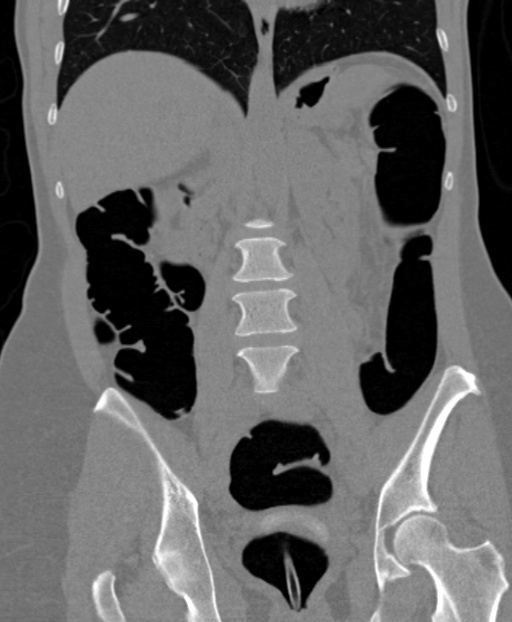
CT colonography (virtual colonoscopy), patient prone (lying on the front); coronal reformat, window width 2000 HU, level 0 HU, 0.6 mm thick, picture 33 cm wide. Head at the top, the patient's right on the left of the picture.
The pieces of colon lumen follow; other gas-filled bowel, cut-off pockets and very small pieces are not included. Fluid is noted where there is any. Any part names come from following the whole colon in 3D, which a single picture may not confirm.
Boxes give (left top right bottom), outlines (x y x y ...) and points (x y), in pixels.
Colon lumen: 5 pieces.
1. Stretch from the hepatic flexure to the upper cecum or lowest ascending colon, on the patient's right: outline (127 189 145 206 140 191 150 191 147 239 135 243 121 232 110 238 141 251 155 278 153 292 164 290 172 304 163 311 184 313 192 333 195 395 189 410 172 411 175 418 119 384 116 374 135 380 115 365 118 352 143 354 147 347 142 339 122 343 120 333 131 324 116 328 107 317 111 310 98 311 96 299 88 297 88 250 77 233 78 216 92 206 105 213 100 200); 3.9 cm wide.
2. Sigmoid colon near the rectum, near the midline: (230 420 330 509); 2.8 cm wide.
3. Rectum: outline (279 532 315 544 326 557 325 570 314 583 303 607 299 577 286 542 281 545 289 602 278 587 251 573 243 562 243 552 251 541); 2.4 cm wide.
4. Sigmoid colon near the descending colon, on the patient's left: outline (419 236 428 236 431 242 430 252 417 258 428 262 431 273 436 326 433 362 423 381 400 407 387 413 374 412 361 387 361 366 380 354 385 370 390 374 396 371 386 350 394 276 403 260 403 248 408 240); 3.2 cm wide.
5. Descending colon near the splenic flexure, on the patient's left: (370 85 444 222); 4.2 cm wide.